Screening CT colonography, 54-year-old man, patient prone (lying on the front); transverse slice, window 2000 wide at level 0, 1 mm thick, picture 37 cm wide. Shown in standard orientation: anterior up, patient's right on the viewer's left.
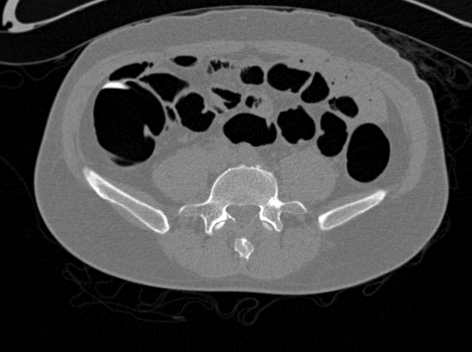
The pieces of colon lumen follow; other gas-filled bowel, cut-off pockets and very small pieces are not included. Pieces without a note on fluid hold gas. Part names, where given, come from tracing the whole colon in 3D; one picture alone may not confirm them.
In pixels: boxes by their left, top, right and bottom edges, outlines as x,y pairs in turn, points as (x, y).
Level: about 1 cm below the iliac crests. 4 separate pieces of colon lumen.
1. Colon, on the patient's right: (l=94, t=82, r=164, b=164); 3.9 cm wide; gas-filled; some tagged residue lies along the wall.
2. Colon, near the midline: (l=224, t=114, r=275, b=145); 2.1 cm wide.
3. Colon, on the patient's left: (l=278, t=106, r=314, b=142); 2.3 cm wide.
4. Colon, on the patient's left: (l=347, t=124, r=389, b=181); 3.2 cm wide.